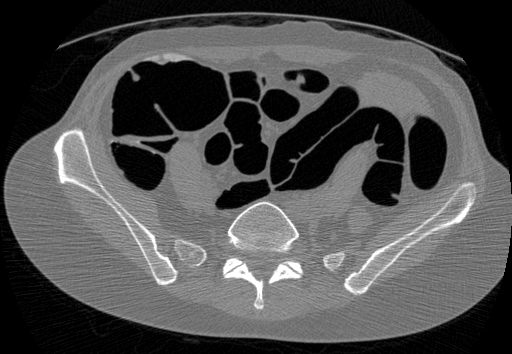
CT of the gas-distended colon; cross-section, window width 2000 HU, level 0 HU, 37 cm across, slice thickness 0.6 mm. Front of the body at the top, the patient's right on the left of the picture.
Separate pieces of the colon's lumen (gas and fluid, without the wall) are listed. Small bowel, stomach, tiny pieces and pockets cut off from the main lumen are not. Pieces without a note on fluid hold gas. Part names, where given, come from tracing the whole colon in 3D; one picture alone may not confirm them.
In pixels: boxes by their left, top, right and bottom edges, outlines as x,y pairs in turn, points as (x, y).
The fluid lies against the front wall of the bowel, so the patient is prone (lying on the front).
Level: about 2 cm below the iliac crests. The open lumen of the colon shows in 4 places.
Ascending colon near the cecum, on the patient's right, at outline (113,143,135,147,150,152,152,155,160,156,163,159,164,171,156,186,145,189,131,181,116,161,112,151,111,145): 2.4 cm wide. Cecum, on the patient's right, at (l=112, t=54, r=228, b=135): 4.6 cm wide, fluid fills about 5%, contrast-tagged, about 310 HU, up to 9 mm deep, fluid at (l=143, t=54, r=191, b=65). Upper cecum or lowest ascending colon, on the patient's right, at (l=142, t=138, r=177, b=152): 0.7 cm wide. Junction of the sigmoid and descending colon, on the patient's left, at (l=409, t=117, r=445, b=188): 2.6 cm wide.